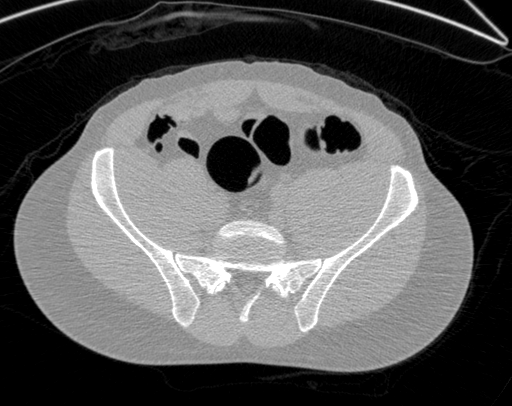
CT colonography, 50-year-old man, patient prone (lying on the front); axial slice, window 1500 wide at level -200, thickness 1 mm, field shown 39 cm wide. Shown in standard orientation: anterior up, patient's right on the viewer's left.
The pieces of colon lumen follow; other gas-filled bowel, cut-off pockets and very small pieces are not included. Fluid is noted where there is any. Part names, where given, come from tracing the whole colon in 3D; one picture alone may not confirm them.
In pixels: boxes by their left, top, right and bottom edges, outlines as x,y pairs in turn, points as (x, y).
Level: about 4 cm below the top of the iliac crests. The open lumen of the colon shows in 4 places.
Sigmoid colon, near the midline, at (l=207, t=137, r=259, b=191): 3.5 cm wide. Sigmoid colon, near the midline, at (l=254, t=116, r=289, b=164): 2.4 cm wide. Sigmoid-descending junction, on the patient's left, at (l=306, t=130, r=318, b=147): 0.7 cm wide. Sigmoid-descending junction, on the patient's left, at (l=322, t=116, r=359, b=152): 2.0 cm wide.